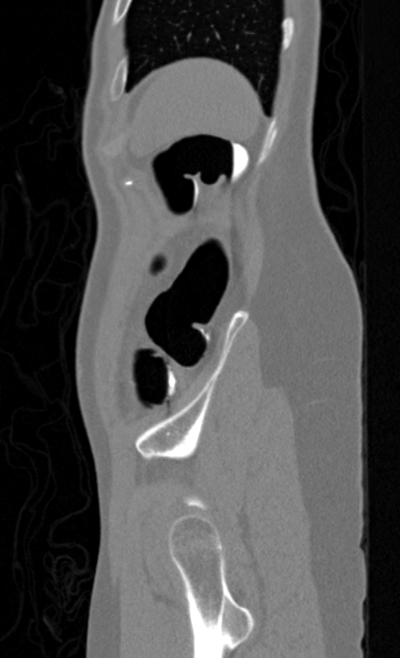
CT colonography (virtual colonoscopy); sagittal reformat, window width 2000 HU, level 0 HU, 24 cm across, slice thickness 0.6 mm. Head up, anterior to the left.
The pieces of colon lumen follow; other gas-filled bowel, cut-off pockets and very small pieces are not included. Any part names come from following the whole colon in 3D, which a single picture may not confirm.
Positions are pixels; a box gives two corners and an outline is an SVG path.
Patient supine: fluid settles along the back wall.
The plane lies 11 cm left of the midline. The open lumen of the colon shows in 3 places.
1. Colon: x1=135 y1=349 x2=174 y2=404; 2.0 cm wide; 5% of it is fluid, contrast-tagged, about 1160 HU, up to 5 mm deep, fluid at x1=166 y1=374 x2=174 y2=389.
2. Colon: outline M212 240L225 257L227 279L208 321L190 324L206 332L208 339L204 340V350L195 363L185 365L150 337L146 315L155 299L172 287L197 248Z; 2.9 cm wide; a little fluid, contrast-tagged, about 250 HU, fluid at x1=192 y1=327 x2=208 y2=339.
3. Colon: outline M197 135L239 144L248 159L239 174L227 176L221 172L212 183H205L199 170L195 174L184 172V179L196 181L198 192L190 208L175 212L156 178L154 160L173 144Z; 2.3 cm wide; 15% of it is fluid, tagged (1290 HU), up to 12 mm deep, fluid at x1=230 y1=142 x2=248 y2=176 and x1=192 y1=180 x2=198 y2=199.